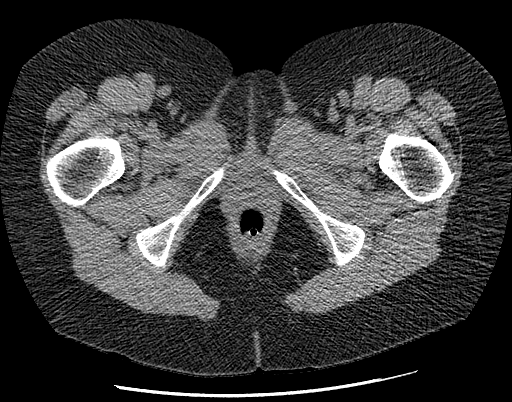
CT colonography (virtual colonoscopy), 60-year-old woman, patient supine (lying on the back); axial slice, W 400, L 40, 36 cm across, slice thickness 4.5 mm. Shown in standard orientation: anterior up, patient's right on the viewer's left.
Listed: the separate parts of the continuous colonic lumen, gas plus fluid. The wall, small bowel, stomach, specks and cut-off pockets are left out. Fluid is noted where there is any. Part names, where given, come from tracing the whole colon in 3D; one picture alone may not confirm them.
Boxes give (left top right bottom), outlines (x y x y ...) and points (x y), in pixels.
Height: about 18 cm below the iliac crests. One piece of colon lumen.
1. Rectum, near the midline: (242 215 260 229); 0.7 cm wide.